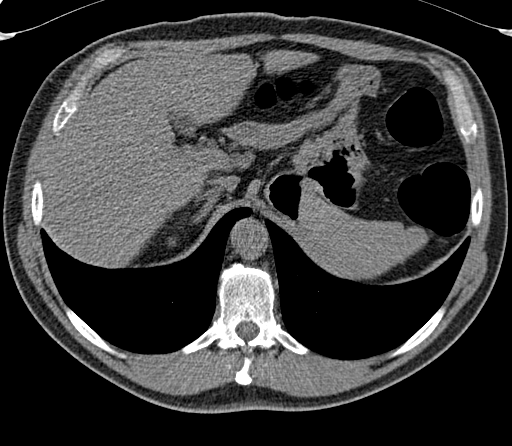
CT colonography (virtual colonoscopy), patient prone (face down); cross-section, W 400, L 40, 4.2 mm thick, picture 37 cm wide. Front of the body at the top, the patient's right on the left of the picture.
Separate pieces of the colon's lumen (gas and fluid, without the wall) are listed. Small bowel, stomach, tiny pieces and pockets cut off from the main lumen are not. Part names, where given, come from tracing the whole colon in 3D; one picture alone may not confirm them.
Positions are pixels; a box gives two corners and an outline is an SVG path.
Level: about 17 cm above the top of the iliac crests. The open lumen of the colon shows in 3 places.
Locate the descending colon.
On the patient's left, x1=400 y1=164 x2=468 y2=234, 3.9 cm wide, no fluid.
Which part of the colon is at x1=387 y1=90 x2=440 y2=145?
Transverse colon near the left colic (splenic) flexure, 3.5 cm wide, filled with gas.
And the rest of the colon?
Transverse colon, near the midline, x1=260 y1=91 x2=271 y2=101, 0.7 cm wide, gas-filled, no fluid.